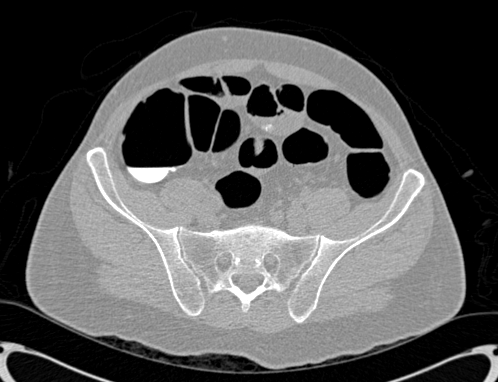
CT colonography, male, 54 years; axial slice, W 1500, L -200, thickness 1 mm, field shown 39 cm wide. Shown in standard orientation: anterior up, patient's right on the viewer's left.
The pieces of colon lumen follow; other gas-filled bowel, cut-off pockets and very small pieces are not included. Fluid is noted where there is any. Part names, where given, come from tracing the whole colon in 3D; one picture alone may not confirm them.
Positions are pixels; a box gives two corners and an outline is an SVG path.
The fluid lies against the back wall of the bowel, so the patient is supine.
Level: about 6 cm below the iliac crests. Colon lumen: 7 pieces.
1. Colonic loop, on the patient's right: x1=122 y1=89 x2=190 y2=182; 4.7 cm wide; 10% of it is fluid, tagged (860 HU), up to 14 mm deep, fluid at x1=128 y1=165 x2=181 y2=182.
2. Colonic loop, on the patient's right: x1=188 y1=95 x2=219 y2=151; 2.2 cm wide.
3. Colonic loop, near the midline: x1=212 y1=110 x2=239 y2=151; 1.7 cm wide.
4. Colonic loop, near the midline: x1=216 y1=171 x2=260 y2=207; 2.7 cm wide.
5. Colonic loop, on the patient's left: x1=283 y1=128 x2=327 y2=163; 2.5 cm wide.
6. Colonic loop, on the patient's left: outline M318 90L335 91L359 107L372 123L381 140V147L351 146L329 124L311 118L307 112L308 98Z; 2.6 cm wide.
7. Colonic loop, on the patient's left: x1=347 y1=153 x2=389 y2=197; 3.1 cm wide.